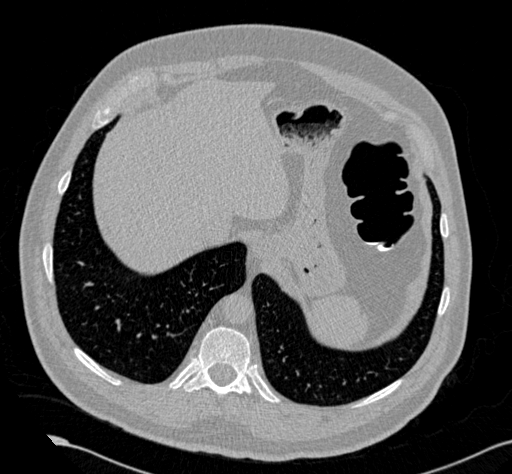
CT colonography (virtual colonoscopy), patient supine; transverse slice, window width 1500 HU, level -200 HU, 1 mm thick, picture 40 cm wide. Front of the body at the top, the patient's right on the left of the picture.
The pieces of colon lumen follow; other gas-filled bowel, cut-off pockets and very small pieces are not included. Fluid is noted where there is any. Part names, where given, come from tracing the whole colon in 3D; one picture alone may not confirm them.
Positions are pixels; a box gives two corners and an outline is an SVG path.
Height: about 17 cm above the top of the iliac crests. Colon lumen: one piece.
| Part | Side | Place | Width | Content |
| --- | --- | --- | --- | --- |
| left colic (splenic) flexure | on the patient's left | x1=342 y1=142 x2=412 y2=246 | 4.0 cm | gas, with bright residue at its wall |
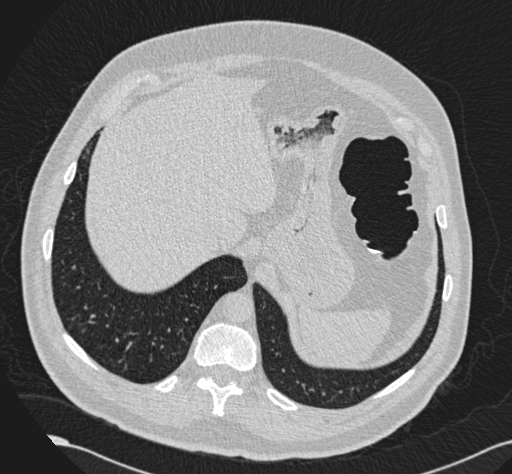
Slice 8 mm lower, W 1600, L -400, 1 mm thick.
Colon lumen: one piece.
| Part | Side | Place | Width | Content |
| --- | --- | --- | --- | --- |
| left colic (splenic) flexure | on the patient's left | x1=340 y1=137 x2=417 y2=258 | 4.8 cm | gas-filled; some tagged residue lies along the wall |
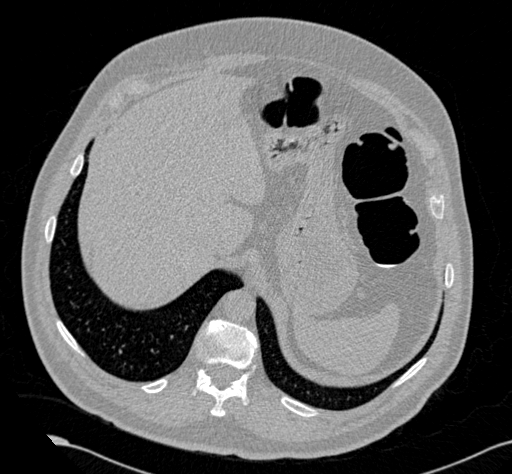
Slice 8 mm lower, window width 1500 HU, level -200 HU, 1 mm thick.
The open lumen of the colon shows in 4 places.
| Part | Side | Place | Width | Content |
| --- | --- | --- | --- | --- |
| transverse colon | on the patient's left | outline M299 77L312 79L319 84L320 91L312 101L317 109L316 120L303 126H289L285 111L280 125L276 127L271 125L263 117L265 107L272 102L283 99L287 102L286 86L287 84L288 90L292 92L294 90L293 80Z | 2.2 cm | gas |
| left colic (splenic) flexure running into the transverse colon | on the patient's left | x1=342 y1=133 x2=407 y2=198 | 4.2 cm | gas |
| descending colon running into the left colic (splenic) flexure | on the patient's left | x1=355 y1=197 x2=418 y2=263 | 3.8 cm | gas, with bright residue at its wall |
| transverse colon near the left colic (splenic) flexure | on the patient's left | x1=385 y1=128 x2=401 y2=140 | 0.5 cm | gas |